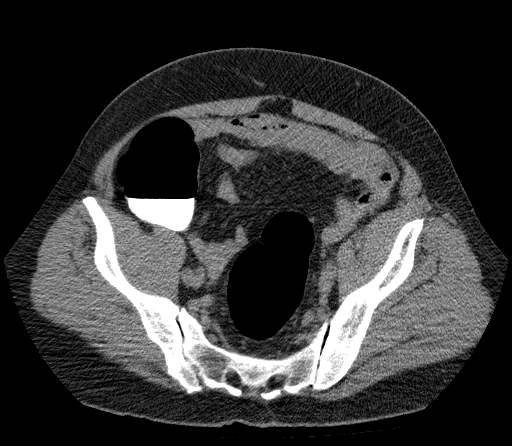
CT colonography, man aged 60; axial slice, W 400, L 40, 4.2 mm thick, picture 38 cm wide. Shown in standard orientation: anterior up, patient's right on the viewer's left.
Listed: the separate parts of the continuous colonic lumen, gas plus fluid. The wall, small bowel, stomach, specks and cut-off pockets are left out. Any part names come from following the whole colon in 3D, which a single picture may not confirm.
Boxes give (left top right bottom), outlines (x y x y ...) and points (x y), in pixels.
Patient supine: fluid settles along the back wall.
Height: about 8 cm below the iliac crests. 2 separate pieces of colon lumen.
Cecum, on the patient's right, at (119 119 197 231): 4.9 cm wide, fluid fills about 25%, tagged (1140 HU), up to 27 mm deep, fluid at (129 196 193 231). Sigmoid colon near the rectum, near the midline, at (230 216 311 335): 5.3 cm wide, no fluid.
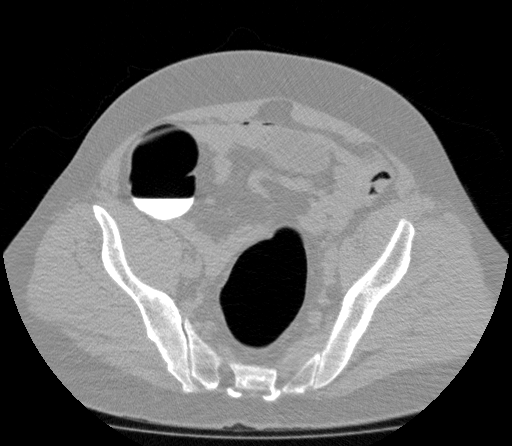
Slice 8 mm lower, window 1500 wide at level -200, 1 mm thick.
2 separate pieces of colon lumen.
Cecum, on the patient's right, at (130 131 197 223): 4.1 cm wide, fluid fills about 25%, tagged bright, near 1140 HU, up to 22 mm deep, fluid at (134 195 192 223). Rectosigmoid region, near the midline, at (220 228 306 346): 5.7 cm wide, gas only.
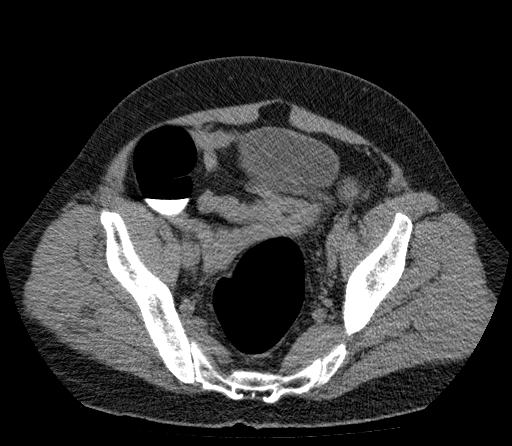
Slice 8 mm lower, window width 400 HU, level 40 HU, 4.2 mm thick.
2 separate pieces of colon lumen.
Cecum, on the patient's right, at (135 127 194 213): 3.6 cm wide, fluid fills about 10%, contrast-tagged, about 1140 HU, up to 13 mm deep, fluid at (147 196 186 213). Rectosigmoid region, near the midline, at (215 240 302 351): 5.5 cm wide, gas only.